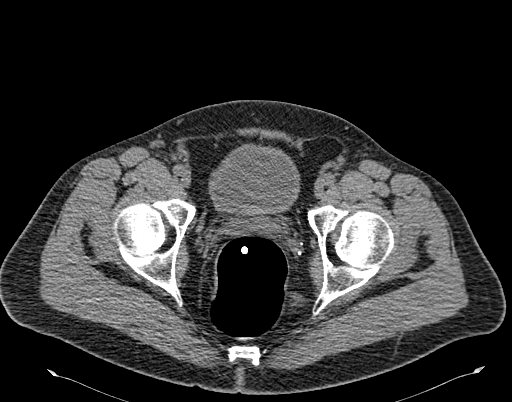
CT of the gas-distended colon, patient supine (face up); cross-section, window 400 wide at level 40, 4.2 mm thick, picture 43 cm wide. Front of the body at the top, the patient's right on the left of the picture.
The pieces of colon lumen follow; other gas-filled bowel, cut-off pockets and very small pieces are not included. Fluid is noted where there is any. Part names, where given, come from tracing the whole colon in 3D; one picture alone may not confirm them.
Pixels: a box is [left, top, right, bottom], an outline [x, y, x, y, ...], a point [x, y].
Level: about 14 cm below the iliac crests. Colon lumen: one piece.
| Part | Side | Place | Width | Content |
| --- | --- | --- | --- | --- |
| rectum | near the midline | [213, 239, 286, 335] | 5.3 cm | gas, with bright residue at its wall |